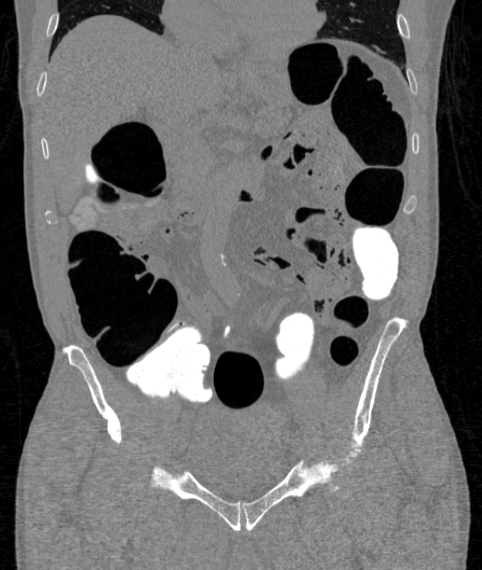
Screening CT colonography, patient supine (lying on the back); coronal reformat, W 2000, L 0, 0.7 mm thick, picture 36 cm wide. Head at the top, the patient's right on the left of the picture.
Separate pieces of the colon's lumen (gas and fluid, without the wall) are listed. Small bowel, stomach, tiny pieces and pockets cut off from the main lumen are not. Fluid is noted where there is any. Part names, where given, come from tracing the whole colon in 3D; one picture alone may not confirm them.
In pixels: boxes by their left, top, right and bottom edges, outlines as x,y pairs in turn, points as (x, y).
11 separate pieces of colon lumen.
Ascending colon near the cecum, on the patient's right, at outline (90,231,113,238,122,249,118,251,120,255,131,255,144,265,145,269,133,276,138,281,152,275,148,294,159,279,168,281,176,294,174,313,156,341,127,364,115,365,102,356,97,343,111,326,104,325,94,336,87,333,71,285,69,270,82,261,69,260,72,241): 4.6 cm wide. Hepatic flexure, on the patient's right, at (l=86, t=123, r=165, b=200): 4.7 cm wide, 5% of it is fluid, contrast-tagged, about 1020 HU, fluid at (l=86, t=165, r=101, b=186). Cecum, on the patient's right, at (l=126, t=326, r=211, b=401): 4.0 cm wide, filled with fluid, tagged bright, near 1120 HU. Rectosigmoid region, near the midline, at (l=214, t=352, r=263, b=407): 3.6 cm wide. Sigmoid colon, on the patient's left, at (l=276, t=312, r=313, b=378): 2.6 cm wide, filled with fluid, tagged bright, near 1110 HU. Left colic (splenic) flexure, on the patient's left, at (l=288, t=43, r=341, b=104): 3.8 cm wide. Sigmoid colon, on the patient's left, at (l=331, t=336, r=357, b=364): 1.9 cm wide. Descending colon running into the left colic (splenic) flexure, on the patient's left, at outline (353,56,372,73,366,80,381,84,381,95,386,96,390,110,403,123,405,149,401,162,396,165,366,163,334,119,332,100): 4.0 cm wide. Sigmoid-descending junction, on the patient's left, at (l=334, t=296, r=367, b=325): 1.9 cm wide. Descending colon, on the patient's left, at (l=346, t=168, r=403, b=224): 4.0 cm wide. Descending colon near the sigmoid colon, on the patient's left, at (l=352, t=227, r=398, b=299): 3.1 cm wide, filled with fluid, tagged bright, near 1160 HU.